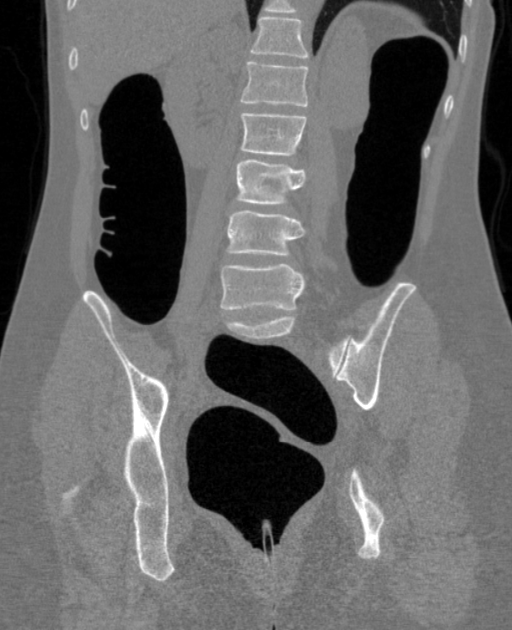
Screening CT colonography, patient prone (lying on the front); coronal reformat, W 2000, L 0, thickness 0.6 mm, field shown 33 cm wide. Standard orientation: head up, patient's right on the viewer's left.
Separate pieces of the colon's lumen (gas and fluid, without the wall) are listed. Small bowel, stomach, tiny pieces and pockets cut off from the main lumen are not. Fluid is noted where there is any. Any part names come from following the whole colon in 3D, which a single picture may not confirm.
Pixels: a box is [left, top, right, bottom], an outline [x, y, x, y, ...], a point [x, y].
The open lumen of the colon shows in 4 places.
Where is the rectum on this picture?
Across the midline, outline [217, 407, 252, 413, 273, 428, 279, 442, 308, 453, 322, 469, 322, 485, 289, 515, 278, 542, 274, 542, 270, 518, 260, 520, 262, 548, 254, 547, 236, 524, 222, 513, 202, 506, 192, 496, 187, 458, 191, 427, 205, 412], 6.2 cm wide.
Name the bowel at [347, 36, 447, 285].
Descending colon running into the left colic (splenic) flexure, 4.7 cm wide.
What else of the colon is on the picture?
Stretch from the hepatic flexure to the upper cecum or lowest ascending colon, on the patient's right, [95, 75, 185, 323], 4.6 cm wide.
Sigmoid colon, across the midline, outline [220, 336, 256, 346, 280, 347, 301, 362, 320, 383, 333, 407, 335, 429, 331, 439, 323, 443, 306, 440, 272, 411, 217, 385, 208, 375, 206, 360, 212, 341], 3.9 cm wide.